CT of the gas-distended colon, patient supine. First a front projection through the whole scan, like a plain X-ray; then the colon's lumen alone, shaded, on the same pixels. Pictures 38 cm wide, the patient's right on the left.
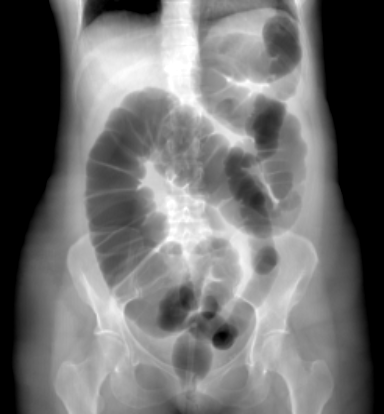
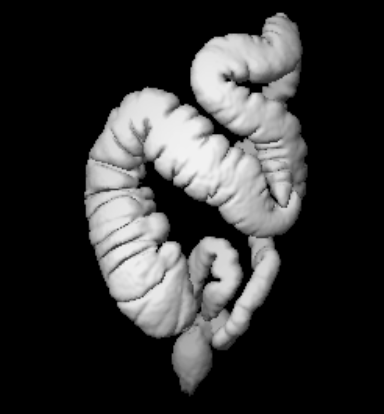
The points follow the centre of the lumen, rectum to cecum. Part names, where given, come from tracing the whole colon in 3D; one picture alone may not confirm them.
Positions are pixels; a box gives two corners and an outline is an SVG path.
Rectum: (x=192, y=386) to (x=203, y=348) to (x=207, y=326) to (x=193, y=325).
Rectosigmoid region: (x=193, y=325) to (x=174, y=310) to (x=191, y=301).
Sigmoid colon: (x=191, y=301) to (x=197, y=274) to (x=213, y=249) to (x=230, y=278) to (x=213, y=301) to (x=215, y=316) to (x=225, y=341) to (x=232, y=329) to (x=253, y=297) to (x=263, y=281).
Sigmoid-descending junction: (x=263, y=281) to (x=267, y=260) to (x=262, y=241) to (x=259, y=222).
Descending colon: (x=259, y=222) to (x=244, y=186) to (x=246, y=155) to (x=266, y=129) to (x=279, y=92) to (x=289, y=55) to (x=287, y=34).
Splenic flexure: (x=287, y=34) to (x=281, y=35) to (x=283, y=50).
Transverse colon: (x=283, y=50) to (x=257, y=63) to (x=220, y=63) to (x=215, y=95) to (x=249, y=114) to (x=279, y=127) to (x=284, y=164) to (x=286, y=202) to (x=258, y=200) to (x=237, y=182) to (x=204, y=165) to (x=177, y=137).
Right colic (hepatic) flexure: (x=177, y=137) to (x=148, y=116) to (x=130, y=135).
Ascending colon: (x=130, y=135) to (x=116, y=169) to (x=118, y=206) to (x=123, y=230).
Cecum-ascending junction: (x=123, y=230) to (x=137, y=263).
Cecum: (x=137, y=263) to (x=162, y=287) to (x=163, y=296).
Length along the centre, lowest rectum to cecum: 161 cm. It holds 1,870 mL of gas and 130 mL of fluid. The largest share of the fluid, 50 mL, is in the ascending colon. The lumen is widest in the cecum (5.4 cm). Above the top of the iliac crests, the splenic flexure rises 20 cm and the hepatic flexure 11 cm.